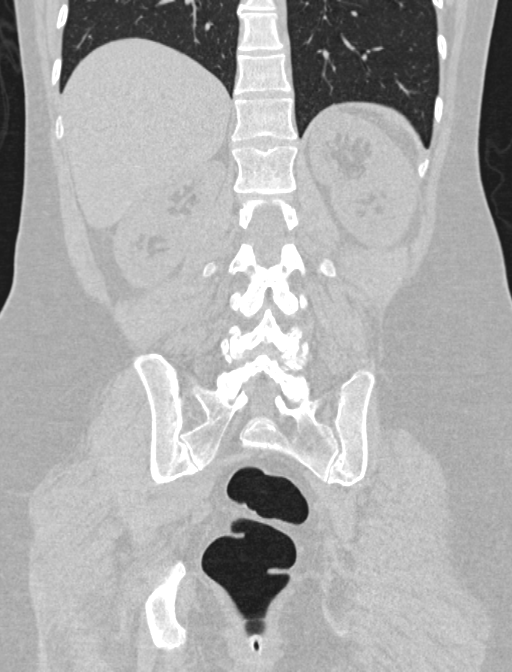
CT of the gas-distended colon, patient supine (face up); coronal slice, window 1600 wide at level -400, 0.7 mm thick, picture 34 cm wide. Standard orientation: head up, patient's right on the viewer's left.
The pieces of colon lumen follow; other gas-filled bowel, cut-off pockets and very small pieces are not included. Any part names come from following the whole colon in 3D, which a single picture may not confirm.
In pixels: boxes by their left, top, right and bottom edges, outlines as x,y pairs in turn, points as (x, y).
Colon lumen: 2 pieces.
1. Rectum, near the midline: outline (245,520,283,533,295,551,290,566,266,569,268,575,287,575,287,580,271,597,261,616,251,619,202,565,205,551,216,539,245,537,244,531,232,529); 3.6 cm wide; no fluid.
2. Sigmoid colon near the rectum, near the midline: outline (241,469,257,469,264,475,291,482,305,500,305,519,297,523,279,517,261,516,245,501,231,498,227,490,229,482); 2.7 cm wide; no fluid.